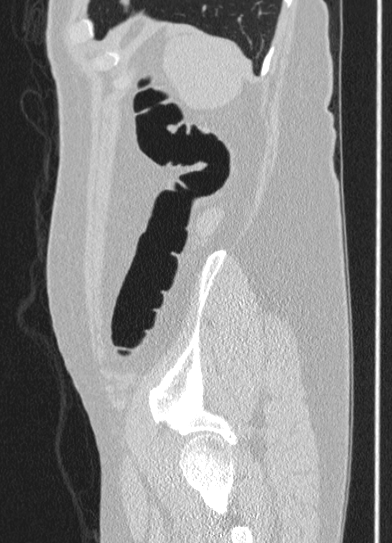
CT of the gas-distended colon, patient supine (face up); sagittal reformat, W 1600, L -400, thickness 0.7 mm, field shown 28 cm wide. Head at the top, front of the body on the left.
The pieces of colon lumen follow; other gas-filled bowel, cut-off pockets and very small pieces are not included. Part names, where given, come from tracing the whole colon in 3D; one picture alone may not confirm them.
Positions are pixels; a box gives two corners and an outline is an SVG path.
The plane lies 10 cm left of the midline. The open lumen of the colon shows in one place.
1. Descending colon near the sigmoid colon: outline M148 89L164 94L159 105L173 104L181 114L165 126L168 132L184 125L188 135L195 126L222 143L228 174L214 191L191 199L184 244L179 253H169L176 260L171 284L159 290L162 300L151 310L152 325L130 347L114 344L113 315L156 199L165 190L177 191V183L187 189L180 176L208 165L202 160L160 164L143 152L136 117L151 107L136 112L134 99Z; 3.0 cm wide; gas only.